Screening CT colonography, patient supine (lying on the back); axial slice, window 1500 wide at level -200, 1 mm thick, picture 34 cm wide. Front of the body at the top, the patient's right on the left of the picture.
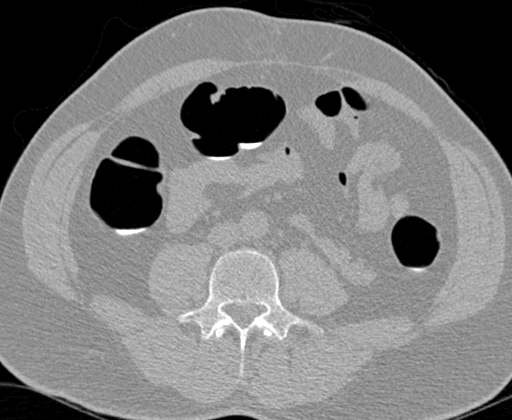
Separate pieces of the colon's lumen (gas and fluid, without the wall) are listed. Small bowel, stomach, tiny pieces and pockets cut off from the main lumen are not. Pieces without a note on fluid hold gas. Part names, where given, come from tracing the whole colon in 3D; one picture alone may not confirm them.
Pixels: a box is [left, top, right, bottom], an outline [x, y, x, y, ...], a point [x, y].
The slice lies about 1 cm above the top of the iliac crests. The open lumen of the colon shows in 4 places.
Ascending colon, on the patient's right, at [91, 159, 161, 234]: 4.1 cm wide, fluid fills about 5%, contrast-tagged, about 640 HU, up to 5 mm deep, fluid at [115, 227, 145, 234]. Ascending colon near the cecum, on the patient's right, at [112, 137, 157, 166]: 1.6 cm wide. Transverse colon, near the midline, at [181, 83, 284, 160]: 3.6 cm wide, under 5% fluid, contrast-tagged, about 580 HU, up to 3 mm deep, fluid at [209, 156, 228, 160]. Descending colon, on the patient's left, at [392, 217, 438, 265]: 2.8 cm wide.